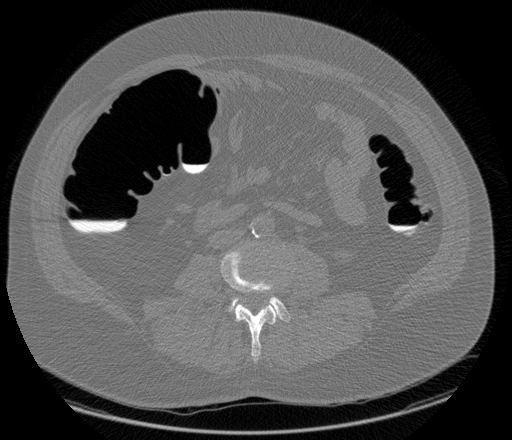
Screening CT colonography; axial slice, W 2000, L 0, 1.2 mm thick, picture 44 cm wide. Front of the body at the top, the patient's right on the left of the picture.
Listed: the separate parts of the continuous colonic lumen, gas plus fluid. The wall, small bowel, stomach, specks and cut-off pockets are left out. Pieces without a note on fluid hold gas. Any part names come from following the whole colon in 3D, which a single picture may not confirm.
Pixels: a box is [left, top, right, bottom], an outline [x, y, x, y, ...], a point [x, y].
The fluid lies against the posterior wall of the bowel, so the patient is supine (face up).
Level: about 2 cm above the iliac crests. 2 separate pieces of colon lumen.
| Part | Side | Place | Width | Content |
| --- | --- | --- | --- | --- |
| colon | on the patient's right | outline [172, 70, 197, 77, 200, 98, 204, 97, 206, 87, 214, 96, 215, 112, 206, 129, 210, 145, 206, 166, 198, 172, 187, 171, 183, 166, 183, 144, 178, 142, 175, 168, 170, 165, 166, 173, 158, 164, 156, 179, 143, 170, 144, 177, 152, 183, 150, 190, 143, 194, 131, 188, 126, 191, 137, 201, 134, 214, 121, 229, 109, 233, 79, 232, 70, 222, 69, 210, 82, 211, 64, 194, 66, 180, 76, 175, 72, 164, 79, 146, 102, 114, 111, 113, 114, 102, 124, 91] | 6.4 cm | fluid fills about 5%, tagged (880 HU), up to 15 mm deep, fluid at [183, 162, 206, 172] and [70, 217, 127, 233] |
| colon | on the patient's left | outline [378, 135, 386, 138, 391, 145, 395, 145, 410, 166, 411, 175, 408, 182, 412, 186, 413, 196, 408, 201, 417, 206, 422, 217, 426, 213, 429, 215, 427, 219, 422, 218, 416, 223, 411, 235, 396, 231, 390, 226, 389, 211, 398, 202, 385, 196, 389, 188, 383, 185, 380, 175, 389, 167, 381, 167, 377, 160, 384, 150, 380, 148, 374, 152, 369, 144, 370, 139] | 2.5 cm | fluid fills about 10%, tagged bright, near 660 HU, up to 11 mm deep, fluid at [390, 223, 416, 235] |
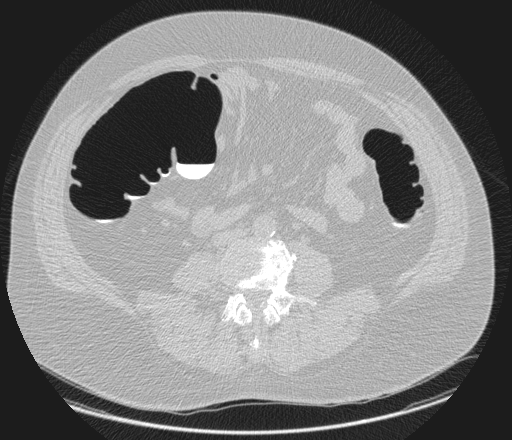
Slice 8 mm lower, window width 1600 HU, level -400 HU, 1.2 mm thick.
2 separate pieces of colon lumen.
| Part | Side | Place | Width | Content |
| --- | --- | --- | --- | --- |
| colon | on the patient's right | outline [185, 71, 194, 74, 189, 85, 192, 90, 197, 89, 200, 77, 214, 84, 220, 96, 213, 132, 215, 156, 208, 172, 198, 178, 182, 175, 177, 168, 176, 147, 172, 146, 167, 172, 158, 166, 155, 171, 159, 178, 155, 181, 138, 174, 149, 186, 145, 194, 122, 194, 130, 202, 122, 216, 100, 222, 78, 209, 71, 200, 70, 188, 81, 187, 82, 183, 71, 171, 77, 168, 73, 163, 75, 153, 88, 131, 131, 89, 161, 75] | 6.3 cm | about 5% fluid, tagged bright, near 1020 HU, up to 15 mm deep, fluid at [177, 162, 212, 178] and [100, 218, 112, 222] |
| colon | on the patient's left | outline [373, 129, 397, 135, 400, 142, 411, 149, 412, 159, 408, 164, 417, 168, 418, 178, 411, 186, 421, 187, 422, 195, 419, 199, 422, 203, 402, 222, 405, 225, 403, 227, 395, 225, 402, 221, 391, 214, 384, 201, 376, 160, 364, 150, 365, 136] | 2.9 cm | gas |
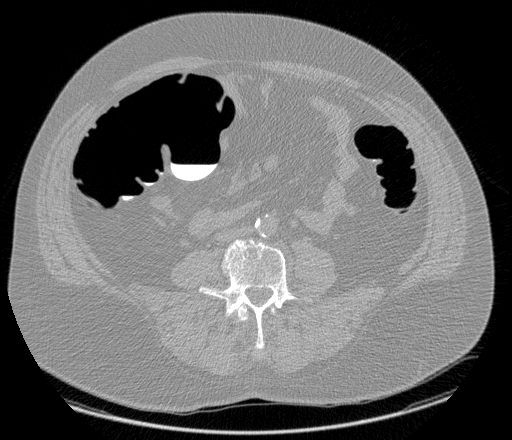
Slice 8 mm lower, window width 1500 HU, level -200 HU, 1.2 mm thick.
Colon lumen: 2 pieces.
| Part | Side | Place | Width | Content |
| --- | --- | --- | --- | --- |
| colon | on the patient's right | outline [174, 74, 181, 75, 176, 81, 179, 84, 189, 74, 215, 80, 222, 89, 214, 105, 219, 113, 226, 97, 233, 104, 233, 117, 218, 134, 219, 156, 214, 168, 199, 179, 182, 179, 172, 171, 170, 147, 162, 143, 162, 170, 153, 170, 156, 180, 145, 181, 136, 175, 134, 180, 142, 187, 141, 192, 120, 194, 114, 204, 105, 207, 78, 186, 84, 183, 73, 169, 81, 143, 90, 135, 89, 130, 97, 128, 98, 119, 112, 107, 117, 108, 120, 101] | 5.7 cm | 5% of it is fluid, contrast-tagged, about 1030 HU, up to 16 mm deep, fluid at [171, 162, 215, 180] |
| colon | on the patient's left | outline [370, 125, 393, 127, 407, 141, 404, 147, 412, 153, 409, 168, 413, 169, 415, 176, 410, 190, 415, 193, 406, 206, 387, 205, 387, 189, 381, 183, 384, 177, 377, 172, 383, 159, 365, 156, 356, 145, 356, 133, 362, 127] | 2.8 cm | gas |